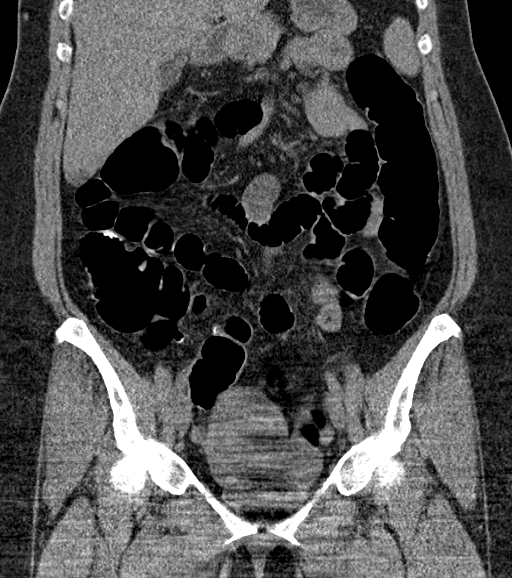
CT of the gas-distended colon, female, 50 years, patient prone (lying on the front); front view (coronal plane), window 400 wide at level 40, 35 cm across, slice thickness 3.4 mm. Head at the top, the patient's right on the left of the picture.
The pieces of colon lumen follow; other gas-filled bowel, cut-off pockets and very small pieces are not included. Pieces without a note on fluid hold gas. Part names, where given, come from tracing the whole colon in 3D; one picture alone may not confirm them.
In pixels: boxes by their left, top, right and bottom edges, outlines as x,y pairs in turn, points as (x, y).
7 separate pieces of colon lumen.
| Part | Side | Place | Width | Content |
| --- | --- | --- | --- | --- |
| ascending colon near the cecum | on the patient's right | outline (102,234,115,234,101,236,118,242,128,254,140,249,145,256,134,264,138,272,144,273,152,258,160,263,155,286,160,294,164,291,166,271,174,267,180,273,179,291,187,295,182,313,173,316,149,312,142,325,132,330,117,328,105,319,98,305,115,298,111,293,97,296,105,288,94,282,90,264,82,258,89,247,81,246,85,238) | 2.9 cm | a little fluid, tagged (260 HU), fluid at (l=100, t=234, r=116, b=239) |
| right colic (hepatic) flexure | on the patient's right | (l=102, t=129, r=176, b=192) | 3.7 cm | gas |
| cecum | on the patient's right | outline (160,321,172,323,175,333,180,335,178,339,174,335,175,333,172,332,170,334,171,335,169,334,168,337,164,337,163,339,157,336,157,339,160,340,158,342,159,343,155,341,152,342,154,338,150,333,151,327,153,327,154,324) | 1.1 cm | gas |
| sigmoid colon | on the patient's right | outline (216,338,222,338,234,345,242,351,243,355,238,368,233,373,232,380,223,389,214,392,210,404,204,406,194,400,191,380,194,368,199,363,208,361,203,353,206,343) | 2.2 cm | gas |
| sigmoid colon | near the midline | (l=229, t=320, r=249, b=340) | 1.1 cm | gas |
| left colic (splenic) flexure running into the transverse colon | on the patient's left | outline (372,56,382,59,413,93,432,150,436,228,424,260,417,265,401,264,380,237,384,220,397,220,385,212,387,197,379,182,389,160,381,155,377,140,381,122,370,118,372,108,354,96,348,78,349,70,358,60) | 3.7 cm | gas |
| sigmoid-descending junction | on the patient's left | (l=366, t=280, r=417, b=333) | 2.8 cm | gas |